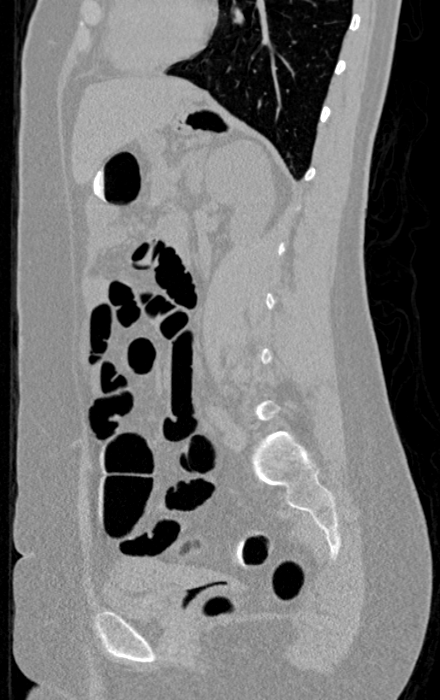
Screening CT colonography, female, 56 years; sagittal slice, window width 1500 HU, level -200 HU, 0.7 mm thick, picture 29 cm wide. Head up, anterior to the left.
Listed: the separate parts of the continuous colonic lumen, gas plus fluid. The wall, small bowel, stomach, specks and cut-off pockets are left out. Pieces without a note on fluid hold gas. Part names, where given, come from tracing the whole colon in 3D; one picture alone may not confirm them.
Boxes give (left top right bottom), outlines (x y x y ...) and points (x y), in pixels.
The fluid lies against the front wall of the bowel, so the patient is prone.
The plane lies 3 cm left of the midline. The open lumen of the colon shows in 6 places.
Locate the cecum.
(98 476 152 536), 3.0 cm wide, 10% of it is fluid, contrast-tagged, about 200 HU, up to 6 mm deep, fluid at (98 477 106 524); (100 434 153 472), 2.5 cm wide, 5% of it is fluid, tagged (220 HU), up to 5 mm deep, fluid at (100 452 106 471).
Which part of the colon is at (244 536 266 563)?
Sigmoid colon, 1.4 cm wide, gas-filled; some tagged residue lies along the wall.
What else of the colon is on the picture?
Transverse colon, (93 153 139 203), 2.7 cm wide, 15% of it is fluid, tagged (600 HU), up to 9 mm deep, fluid at (93 169 106 199).
Rectum, (205 598 230 615), 1.0 cm wide.
Rectum, (273 563 302 599), 1.9 cm wide.